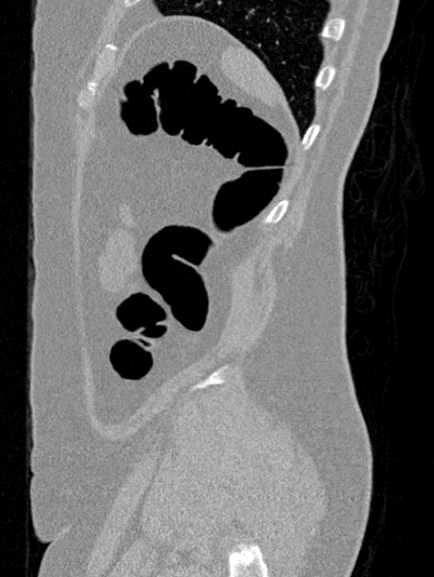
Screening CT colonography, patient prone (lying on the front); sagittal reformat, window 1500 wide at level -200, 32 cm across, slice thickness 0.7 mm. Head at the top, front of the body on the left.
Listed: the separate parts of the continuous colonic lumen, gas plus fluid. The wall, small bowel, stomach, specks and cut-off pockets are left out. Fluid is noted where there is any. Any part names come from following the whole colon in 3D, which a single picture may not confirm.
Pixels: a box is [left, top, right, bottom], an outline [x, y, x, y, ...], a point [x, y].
The plane lies 14 cm left of the midline. The open lumen of the colon shows in 5 places.
1. Sigmoid colon: [110, 340, 151, 378]; 2.5 cm wide.
2. Sigmoid colon: [117, 293, 165, 336]; 2.4 cm wide.
3. Descending colon running into the left colic (splenic) flexure: outline [179, 61, 195, 67, 194, 84, 201, 76, 207, 77, 221, 98, 220, 104, 234, 100, 235, 107, 249, 109, 253, 116, 271, 126, 283, 140, 283, 164, 245, 165, 238, 161, 240, 150, 225, 157, 212, 143, 206, 144, 207, 137, 194, 144, 182, 137, 183, 128, 170, 134, 160, 120, 162, 108, 157, 87, 149, 95, 156, 129, 145, 134, 133, 133, 121, 114, 122, 104, 128, 101, 126, 85, 133, 81, 141, 85, 153, 68, 166, 63, 171, 70]; 3.6 cm wide.
4. Descending colon: [142, 226, 210, 330]; 3.0 cm wide.
5. Descending colon: outline [276, 169, 281, 169, 280, 179, 276, 183, 278, 187, 267, 204, 247, 221, 228, 230, 221, 229, 215, 222, 213, 210, 214, 201, 222, 185, 234, 182, 248, 171]; 3.1 cm wide.